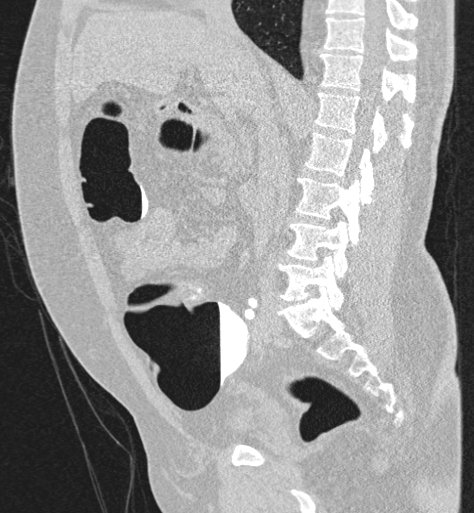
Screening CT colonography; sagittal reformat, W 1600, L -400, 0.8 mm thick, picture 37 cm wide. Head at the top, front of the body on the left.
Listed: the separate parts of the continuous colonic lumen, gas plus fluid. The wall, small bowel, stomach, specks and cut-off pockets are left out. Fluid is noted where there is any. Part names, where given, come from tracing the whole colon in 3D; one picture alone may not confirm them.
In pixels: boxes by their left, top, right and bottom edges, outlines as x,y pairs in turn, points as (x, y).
The fluid lies against the posterior wall of the bowel, so the patient is supine (face up).
The plane lies 2 cm right of the midline. The open lumen of the colon shows in 6 places.
1. Transverse colon: (l=80, t=118, r=147, b=221); 3.7 cm wide; under 5% fluid, tagged bright, near 1120 HU, up to 6 mm deep, fluid at (l=140, t=194, r=147, b=218).
2. Transverse colon: (l=104, t=103, r=120, b=115); 0.9 cm wide.
3. Cecum near the ascending colon: (l=124, t=302, r=248, b=410); 6.0 cm wide; about 20% fluid, tagged (870 HU), up to 26 mm deep, fluid at (l=216, t=302, r=248, b=384).
4. Cecum-ascending junction: outline (146,285,167,286,169,288,165,293,149,301,129,303,128,301,130,294,137,288); 1.2 cm wide.
5. Hepatic flexure: (l=160, t=120, r=192, b=150); 2.1 cm wide.
6. Rectum: outline (306,378,318,379,329,384,350,399,356,405,359,414,354,419,320,432,313,439,305,440,300,431,300,423,312,402,303,401,294,395,291,389,292,384); 2.9 cm wide.